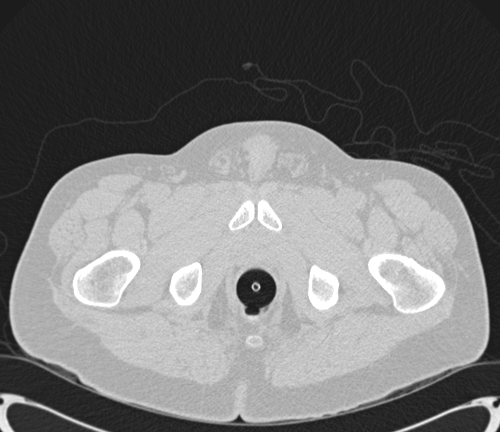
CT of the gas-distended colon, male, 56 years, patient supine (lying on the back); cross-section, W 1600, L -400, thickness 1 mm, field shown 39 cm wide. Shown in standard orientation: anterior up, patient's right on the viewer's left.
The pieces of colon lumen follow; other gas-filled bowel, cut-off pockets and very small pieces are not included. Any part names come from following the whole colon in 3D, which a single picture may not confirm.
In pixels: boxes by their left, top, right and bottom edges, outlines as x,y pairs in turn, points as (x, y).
The slice lies about 17 cm below the iliac crests. The open lumen of the colon shows in one place.
| Part | Side | Place | Width | Content |
| --- | --- | --- | --- | --- |
| rectum | near the midline | outline (252,270,259,270,268,274,272,278,275,286,273,297,267,304,258,308,255,315,256,317,254,318,248,317,249,315,246,312,247,306,237,293,239,279,243,274) | 2.8 cm | a little fluid, up to 4 mm deep, fluid at (l=248, t=314, r=256, b=318) |